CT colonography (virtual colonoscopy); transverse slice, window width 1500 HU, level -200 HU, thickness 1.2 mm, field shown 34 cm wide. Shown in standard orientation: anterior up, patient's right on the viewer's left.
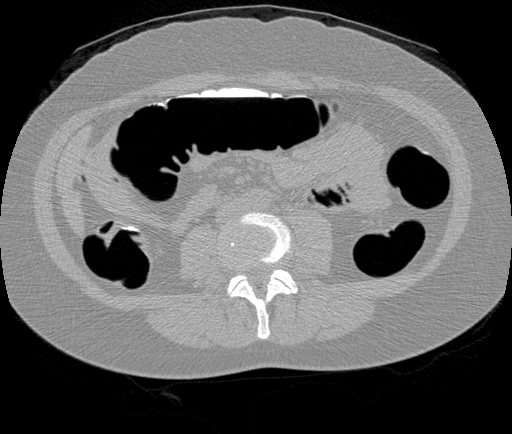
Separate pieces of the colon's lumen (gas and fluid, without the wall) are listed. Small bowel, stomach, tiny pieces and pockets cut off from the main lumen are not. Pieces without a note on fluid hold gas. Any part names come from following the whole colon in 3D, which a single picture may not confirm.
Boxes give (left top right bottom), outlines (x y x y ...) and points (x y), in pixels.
The fluid lies against the front wall of the bowel, so the patient is prone.
Height: about 3 cm above the iliac crests. Colon lumen: 5 pieces.
| Part | Side | Place | Width | Content |
| --- | --- | --- | --- | --- |
| ascending colon | on the patient's right | outline (121 230 136 233 127 234 148 262 145 279 136 287 124 285 125 277 110 279 100 276 89 267 84 256 83 245 87 237 95 236 102 240 107 250) | 2.5 cm | gas-filled; some tagged residue lies along the wall |
| transverse colon | across the midline | outline (230 88 277 93 285 101 302 95 312 102 316 112 316 134 286 148 279 144 273 149 227 146 225 151 216 149 207 154 200 152 193 142 191 150 184 149 188 157 185 162 174 154 171 156 179 170 164 165 158 169 176 177 171 195 160 200 148 197 129 176 116 169 111 156 113 149 120 148 120 126 137 111 151 106 167 110 168 103 179 95) | 4.1 cm | about 5% fluid, tagged bright, near 1040 HU, up to 8 mm deep, fluid at (178 88 282 99) |
| transverse colon | on the patient's left | (320 106 327 124) | 0.5 cm | gas |
| descending colon | on the patient's left | outline (411 221 420 224 424 236 419 248 403 267 383 276 370 275 358 267 353 253 362 237 381 235 389 238 391 231 404 222) | 2.7 cm | gas |
| transverse colon | on the patient's left | (387 147 448 208) | 3.2 cm | gas |